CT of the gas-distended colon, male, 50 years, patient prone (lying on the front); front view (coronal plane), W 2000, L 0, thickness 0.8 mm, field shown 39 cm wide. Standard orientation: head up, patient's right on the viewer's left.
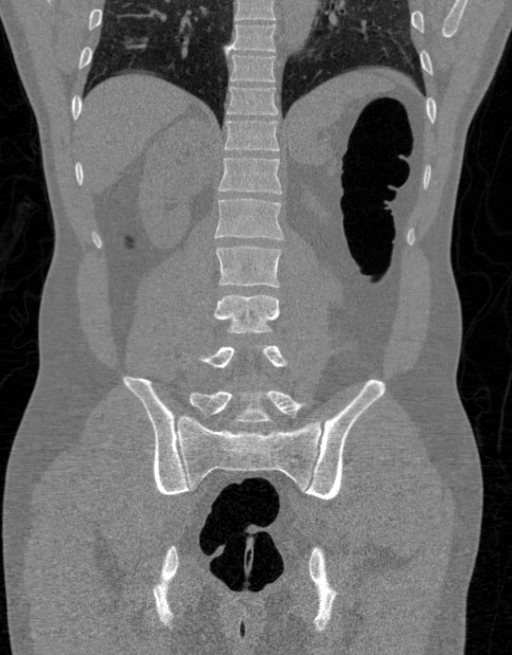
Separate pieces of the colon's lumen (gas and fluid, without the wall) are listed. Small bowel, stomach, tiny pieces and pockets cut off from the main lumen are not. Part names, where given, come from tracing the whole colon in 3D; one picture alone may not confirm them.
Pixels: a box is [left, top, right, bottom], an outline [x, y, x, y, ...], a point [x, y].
Colon lumen: 3 pieces.
1. Rectum near the sigmoid colon, near the midline: outline [251, 478, 267, 481, 277, 495, 278, 507, 274, 519, 267, 525, 247, 522, 239, 533, 244, 536, 248, 533, 244, 536, 244, 581, 239, 591, 211, 570, 211, 562, 222, 555, 226, 543, 219, 544, 209, 555, 202, 548, 200, 535, 222, 491]; 3.3 cm wide; filled with gas.
2. Rectum, near the midline: outline [259, 532, 265, 532, 269, 535, 267, 537, 272, 541, 280, 557, 282, 568, 279, 570, 281, 573, 275, 579, 266, 582, 258, 591, 253, 591, 248, 587, 251, 585, 248, 579, 252, 576, 254, 545, 258, 535, 257, 533]; 2.1 cm wide; no fluid.
3. Descending colon near the left colic (splenic) flexure, on the patient's left: [341, 98, 411, 279]; 4.1 cm wide; gas-filled, no fluid.